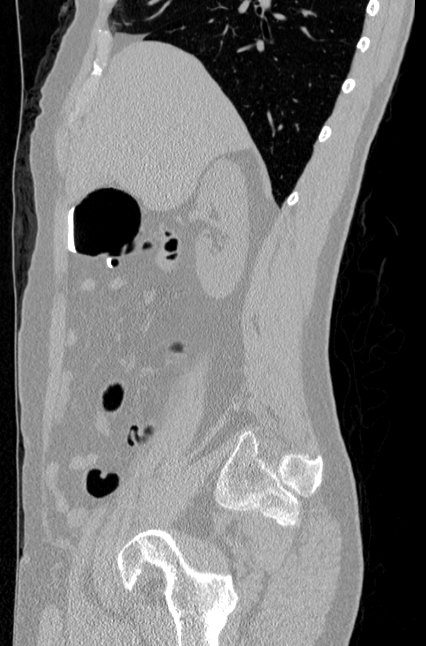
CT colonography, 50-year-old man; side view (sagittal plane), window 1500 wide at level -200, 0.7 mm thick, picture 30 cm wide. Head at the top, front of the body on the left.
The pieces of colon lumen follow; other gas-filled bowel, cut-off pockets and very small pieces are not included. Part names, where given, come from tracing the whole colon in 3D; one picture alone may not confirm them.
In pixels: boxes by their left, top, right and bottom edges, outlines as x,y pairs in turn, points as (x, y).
The fluid lies against the front wall of the bowel, so the patient is prone.
The plane lies 6 cm right of the midline. Colon lumen: one piece.
1. Colon: (l=68, t=188, r=139, b=255); 4.2 cm wide; about 10% fluid, tagged (1380 HU), up to 7 mm deep, fluid at (l=68, t=208, r=77, b=252).